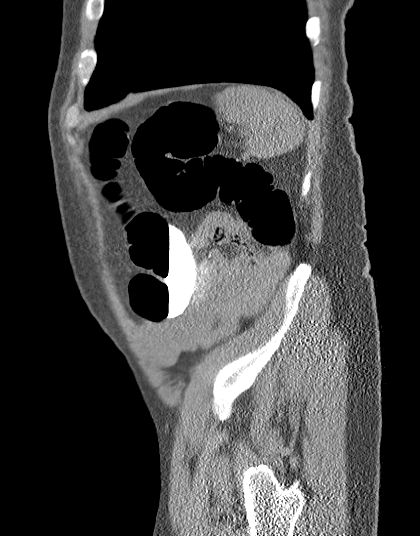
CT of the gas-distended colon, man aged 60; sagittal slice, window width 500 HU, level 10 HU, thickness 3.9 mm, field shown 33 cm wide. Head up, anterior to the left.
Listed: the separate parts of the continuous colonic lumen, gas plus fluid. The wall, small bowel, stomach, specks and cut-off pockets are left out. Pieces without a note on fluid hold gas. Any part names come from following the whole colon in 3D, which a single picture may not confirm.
Positions are pixels; a box gives two corners and an outline is an SVG path.
Position: supine (lying on the back), as the fluid layers on the back side.
The plane lies 12 cm left of the midline. The open lumen of the colon shows in 5 places.
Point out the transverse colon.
x1=91 y1=124 x2=126 y2=156, 2.3 cm wide; x1=93 y1=155 x2=117 y2=177, 1.1 cm wide; x1=127 y1=214 x2=194 y2=277, 3.5 cm wide, about 35% fluid, contrast-tagged, about 1010 HU, up to 23 mm deep, fluid at x1=166 y1=225 x2=194 y2=277; x1=129 y1=275 x2=194 y2=320, 3.0 cm wide, fluid fills about 40%, tagged bright, near 1050 HU, up to 27 mm deep, fluid at x1=161 y1=281 x2=194 y2=317.
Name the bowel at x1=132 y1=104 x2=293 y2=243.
Descending colon, 4.1 cm wide.